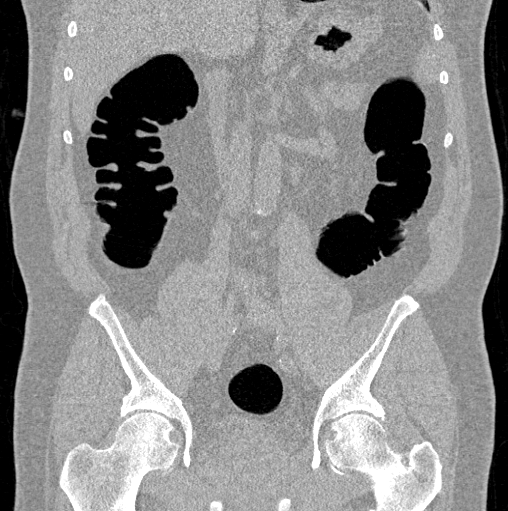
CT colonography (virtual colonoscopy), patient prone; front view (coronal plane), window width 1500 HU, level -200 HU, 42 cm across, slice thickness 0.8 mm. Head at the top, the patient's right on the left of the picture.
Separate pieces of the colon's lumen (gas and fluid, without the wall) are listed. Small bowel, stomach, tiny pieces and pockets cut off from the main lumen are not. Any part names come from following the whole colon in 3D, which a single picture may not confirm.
In pixels: boxes by their left, top, right and bottom edges, outlines as x,y pairs in turn, points as (x, y).
The open lumen of the colon shows in 3 places.
Hepatic flexure running into the ascending colon, on the patient's right, at outline (167,54,192,72,197,96,181,118,160,124,142,116,157,130,134,129,139,138,157,137,159,147,147,150,163,156,135,165,147,172,168,167,171,181,154,189,173,187,177,193,171,209,162,212,166,220,147,263,125,267,104,251,111,225,97,209,98,203,112,209,117,203,95,198,100,188,122,187,96,177,98,170,117,172,119,166,114,161,92,165,87,143,90,137,107,138,91,128,95,121,108,123,97,109,102,99,113,98,114,85): 5.0 cm wide, gas-filled, no fluid. Rectosigmoid region, near the midline, at (l=229, t=364, r=282, b=413): 3.8 cm wide, no fluid. Descending colon near the splenic flexure, on the patient's left, at outline (397,79,412,82,424,99,421,133,411,143,424,146,430,181,416,212,404,219,394,219,398,221,394,230,399,231,389,240,402,240,393,248,396,250,384,255,378,246,378,260,373,258,371,265,355,274,341,275,325,265,316,252,327,225,345,214,359,214,373,223,374,218,365,210,372,189,376,185,397,184,378,179,377,160,386,154,385,150,372,152,364,132,375,92): 4.6 cm wide, no fluid.